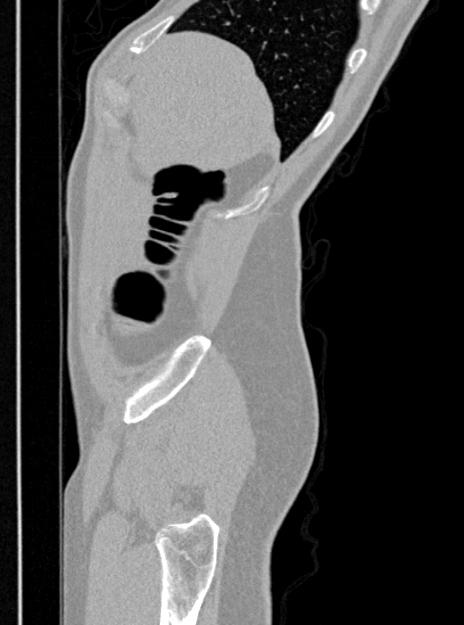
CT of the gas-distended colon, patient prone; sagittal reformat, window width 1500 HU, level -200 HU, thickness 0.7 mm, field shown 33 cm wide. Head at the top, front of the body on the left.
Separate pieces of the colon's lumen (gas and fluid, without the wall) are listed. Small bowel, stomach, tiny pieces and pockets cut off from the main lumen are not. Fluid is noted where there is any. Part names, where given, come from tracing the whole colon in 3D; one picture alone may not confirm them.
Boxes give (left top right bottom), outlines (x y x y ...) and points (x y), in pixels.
The plane lies 13 cm right of the midline. The open lumen of the colon shows in 5 places.
1. Upper cecum or lowest ascending colon: (114 272 163 321); 3.2 cm wide.
2. Ascending colon: (145 240 172 263); 1.3 cm wide.
3. Ascending colon near the right colic (hepatic) flexure: outline (152 216 159 217 160 219 180 224 185 227 180 234 175 234 171 231 153 227 150 224 150 219); 0.8 cm wide.
4. Ascending colon: (150 230 175 241); 0.5 cm wide.
5. Right colic (hepatic) flexure running into the ascending colon: (153 165 223 220); 2.2 cm wide.